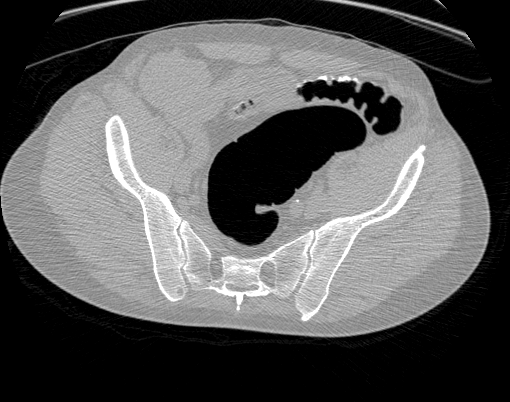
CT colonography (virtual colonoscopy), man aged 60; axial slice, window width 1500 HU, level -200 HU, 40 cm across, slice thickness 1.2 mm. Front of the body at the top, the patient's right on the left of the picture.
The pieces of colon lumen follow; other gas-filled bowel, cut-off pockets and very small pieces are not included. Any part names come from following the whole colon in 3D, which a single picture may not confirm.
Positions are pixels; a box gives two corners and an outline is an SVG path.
The fluid lies against the anterior wall of the bowel, so the patient is prone (lying on the front).
The slice lies about 8 cm below the top of the iliac crests. The open lumen of the colon shows in 2 places.
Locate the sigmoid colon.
Stretch from the rectum to the sigmoid colon, across the midline, outline M315 106L343 108L357 115L365 129L363 140L352 148L335 150L283 202H257L256 214L273 211L277 216L276 226L262 241L246 244L225 234L213 221L208 203L209 172L218 153L277 114Z, 5.7 cm wide, gas only; on the patient's left, outline M317 76L356 78L352 86L355 93H359L365 83L380 88L383 93L378 101L381 104L389 97H393L401 106L397 126L385 133H377L373 126L379 121L378 117L373 115L368 121L365 116L367 103L363 101L358 108L351 96L342 102L337 97L320 98L314 94L306 100L298 90L304 88V79Z, 1.7 cm wide, 15% of it is fluid, tagged bright, near 280 HU, up to 8 mm deep, fluid at x1=302 y1=76 x2=356 y2=85.